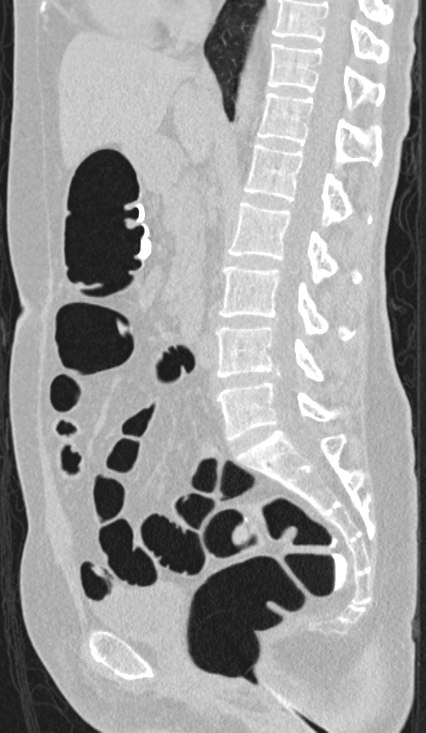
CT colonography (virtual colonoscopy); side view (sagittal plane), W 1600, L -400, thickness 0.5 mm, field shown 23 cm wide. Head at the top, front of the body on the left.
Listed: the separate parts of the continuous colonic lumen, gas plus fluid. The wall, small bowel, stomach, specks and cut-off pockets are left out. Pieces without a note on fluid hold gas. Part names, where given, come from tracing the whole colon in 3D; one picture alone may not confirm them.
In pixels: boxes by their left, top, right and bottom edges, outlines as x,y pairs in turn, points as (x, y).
The fluid lies against the posterior wall of the bowel, so the patient is supine.
The plane lies in the midline. The open lumen of the colon shows in 6 places.
| Part | Place | Width | Content |
| --- | --- | --- | --- |
| transverse colon | (l=56, t=303, r=132, b=374) | 3.3 cm | gas |
| transverse colon near the right colic (hepatic) flexure | (l=65, t=149, r=143, b=296) | 3.7 cm | gas-filled; some tagged residue lies along the wall |
| rectum | outline (254,557,275,560,303,595,296,609,287,609,274,600,265,601,266,608,277,614,280,621,253,631,258,652,249,668,255,682,243,675,229,676,201,668,190,653,189,641,192,603,200,587,217,572) | 3.7 cm | gas |
| sigmoid colon | (l=205, t=509, r=241, b=556) | 1.4 cm | gas |
| sigmoid colon near the rectum | outline (279,499,286,500,296,506,307,518,324,528,330,538,335,538,335,545,294,543,298,528,293,524,284,527,278,537,272,536,268,529,264,508) | 1.5 cm | almost all gas |
| upper rectum or lowest sigmoid colon | (l=285, t=555, r=346, b=594) | 2.1 cm | fluid fills about 25%, contrast-tagged, about 960 HU, up to 9 mm deep, fluid at (l=330, t=555, r=346, b=592) |